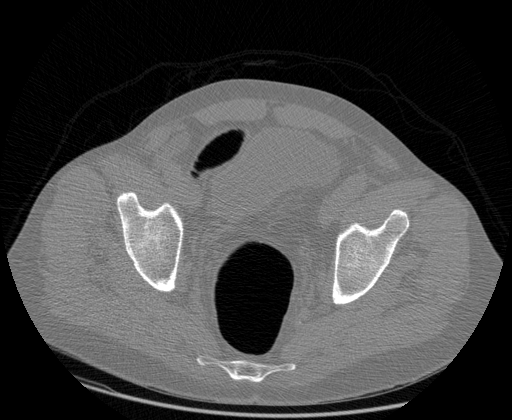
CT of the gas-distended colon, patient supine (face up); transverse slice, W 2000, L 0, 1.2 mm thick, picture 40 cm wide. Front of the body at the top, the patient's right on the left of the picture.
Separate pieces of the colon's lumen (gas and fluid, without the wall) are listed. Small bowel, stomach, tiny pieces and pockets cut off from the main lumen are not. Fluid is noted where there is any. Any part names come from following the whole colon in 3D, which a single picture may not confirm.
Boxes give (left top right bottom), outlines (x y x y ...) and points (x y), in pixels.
The slice lies about 12 cm below the iliac crests. The open lumen of the colon shows in 2 places.
1. Sigmoid colon, on the patient's right: outline (231 131 240 133 242 138 236 152 216 165 204 166 198 170 195 167 197 165 196 163 200 161 199 156 206 146 222 134 226 134); 1.8 cm wide.
2. Rectum, near the midline: (216 242 292 354); 5.7 cm wide.